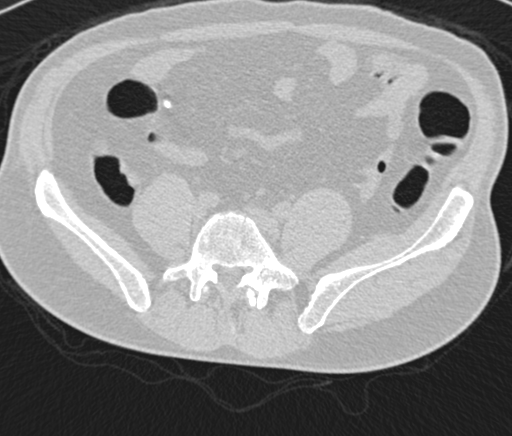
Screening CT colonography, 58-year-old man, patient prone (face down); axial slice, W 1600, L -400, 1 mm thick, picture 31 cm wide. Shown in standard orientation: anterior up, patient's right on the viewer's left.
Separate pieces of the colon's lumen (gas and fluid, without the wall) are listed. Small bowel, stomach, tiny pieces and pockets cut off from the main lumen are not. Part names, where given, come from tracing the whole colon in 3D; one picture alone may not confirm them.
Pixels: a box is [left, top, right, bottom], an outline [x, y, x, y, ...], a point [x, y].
Height: about 3 cm below the iliac crests. Colon lumen: 4 pieces.
| Part | Side | Place | Width | Content |
| --- | --- | --- | --- | --- |
| colonic loop | on the patient's right | [108, 80, 155, 116] | 2.2 cm | gas-filled, no fluid |
| colonic loop | on the patient's left | outline [416, 166, 421, 167, 426, 171, 426, 180, 416, 200, 407, 206, 401, 205, 394, 198, 396, 188] | 1.4 cm | gas only |
| colonic loop | on the patient's left | [419, 92, 468, 136] | 2.5 cm | filled with gas |
| colonic loop | on the patient's left | [433, 145, 454, 153] | 0.6 cm | filled with gas |